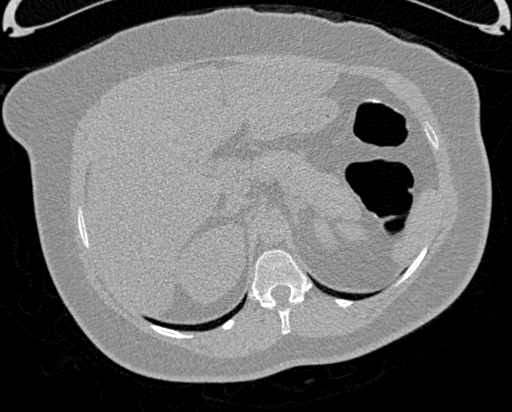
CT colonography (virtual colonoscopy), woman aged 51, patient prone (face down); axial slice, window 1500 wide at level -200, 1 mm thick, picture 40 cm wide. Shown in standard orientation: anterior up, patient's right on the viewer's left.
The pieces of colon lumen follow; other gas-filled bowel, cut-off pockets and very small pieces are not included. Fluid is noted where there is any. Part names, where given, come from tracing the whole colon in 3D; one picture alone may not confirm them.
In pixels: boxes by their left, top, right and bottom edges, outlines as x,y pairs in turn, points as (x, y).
Height: about 15 cm above the iliac crests. Colon lumen: 3 pieces.
1. Descending colon near the left colic (splenic) flexure, on the patient's left: (l=345, t=160, r=413, b=216); 3.8 cm wide.
2. Left colic (splenic) flexure, on the patient's left: (l=354, t=99, r=407, b=145); 3.1 cm wide; under 5% fluid, contrast-tagged, about 360 HU, up to 4 mm deep, fluid at (l=369, t=99, r=378, b=103).
3. Descending colon, on the patient's left: (l=385, t=216, r=404, b=231); 0.9 cm wide.